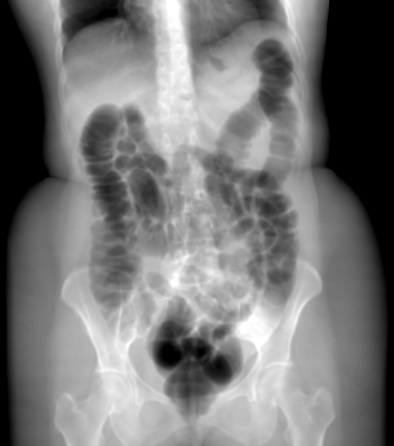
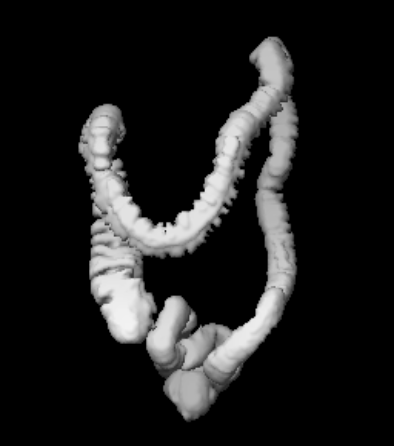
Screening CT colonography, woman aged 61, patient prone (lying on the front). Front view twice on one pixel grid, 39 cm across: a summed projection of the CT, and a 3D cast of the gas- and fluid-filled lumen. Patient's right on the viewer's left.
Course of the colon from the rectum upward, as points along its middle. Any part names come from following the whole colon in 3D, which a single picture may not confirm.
Boxes give (left top right bottom), outlines (x y x y ...) and points (x y), in pixels.
Rectum: (187 413) to (186 388) to (208 367) to (193 360).
Rectosigmoid region: (193 360) to (169 354) to (177 328).
Sigmoid colon: (177 328) to (178 306) to (164 337) to (170 356) to (201 345) to (228 343) to (228 369) to (224 361) to (249 340) to (261 324).
Junction of the sigmoid and descending colon: (261 324) to (275 298) to (281 268) to (281 249).
Descending colon: (281 249) to (271 214) to (273 177) to (283 144) to (281 113) to (277 79) to (277 63).
Left colic (splenic) flexure: (277 63) to (268 53) to (275 89).
Transverse colon: (275 89) to (250 118) to (233 146) to (221 185) to (203 218) to (173 243) to (136 232) to (112 201) to (98 164) to (98 145).
Right colic (hepatic) flexure: (98 145) to (106 120) to (95 143).
Ascending colon: (95 143) to (108 180) to (113 218) to (117 247).
Upper cecum or lowest ascending colon: (117 247) to (119 280).
Cecum: (119 280) to (127 311).
Centerline length 154 cm. Lumen volume: 1,090 mL gas, 100 mL fluid. The lumen is widest in the cecum (3.9 cm). Above the top of the iliac crests, the splenic flexure rises 21 cm and the hepatic flexure 13 cm.